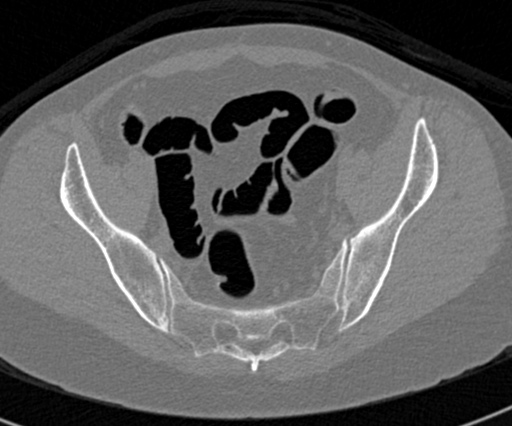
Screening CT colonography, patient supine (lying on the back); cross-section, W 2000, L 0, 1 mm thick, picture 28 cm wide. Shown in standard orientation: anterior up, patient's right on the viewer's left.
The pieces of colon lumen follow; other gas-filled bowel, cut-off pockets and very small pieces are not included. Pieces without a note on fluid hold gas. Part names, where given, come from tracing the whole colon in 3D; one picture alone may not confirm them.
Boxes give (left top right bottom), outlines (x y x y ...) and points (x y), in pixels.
Level: about 7 cm below the top of the iliac crests. Colon lumen: 2 pieces.
Sigmoid colon, near the midline, at (209 232 253 295): 1.9 cm wide. Sigmoid colon, on the patient's left, at outline (314 125 330 132 333 150 323 163 307 175 301 176 288 154 303 133): 1.9 cm wide.
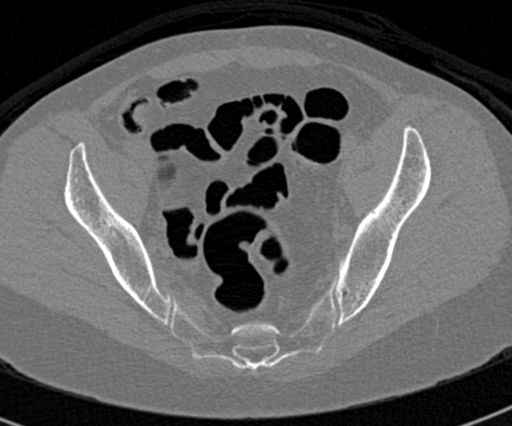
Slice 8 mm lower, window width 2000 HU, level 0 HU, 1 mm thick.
The open lumen of the colon shows in 3 places.
Sigmoid colon, near the midline, at (204 212 264 309): 2.2 cm wide. Sigmoid colon, near the midline, at (262 238 286 271): 0.9 cm wide. Sigmoid colon, on the patient's left, at (293 123 339 162): 2.0 cm wide.
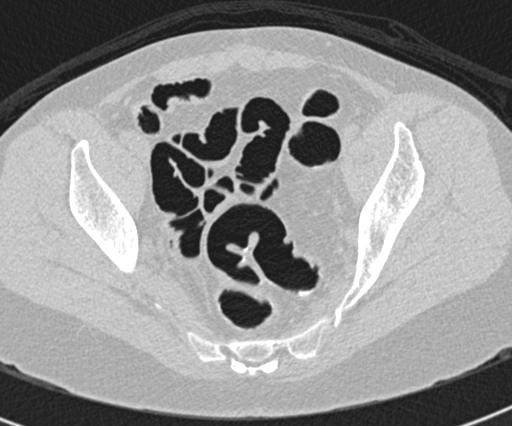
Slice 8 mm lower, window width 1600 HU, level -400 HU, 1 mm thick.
Colon lumen: 3 pieces.
Sigmoid colon, near the midline, at outline (239 205 269 210 281 222 285 233 282 243 291 243 292 257 302 259 311 270 316 270 317 277 309 294 299 295 297 288 282 286 265 274 253 253 260 240 256 230 249 232 245 246 228 242 224 248 240 256 237 269 248 267 258 281 234 278 212 262 208 253 211 227): 1.8 cm wide, a little fluid, tagged bright, near 350 HU, up to 4 mm deep, fluid at (296 289 311 295). Sigmoid colon near the rectum, near the midline, at (220 291 270 326): 1.6 cm wide. Sigmoid colon, on the patient's left, at (289 122 339 165): 2.0 cm wide.